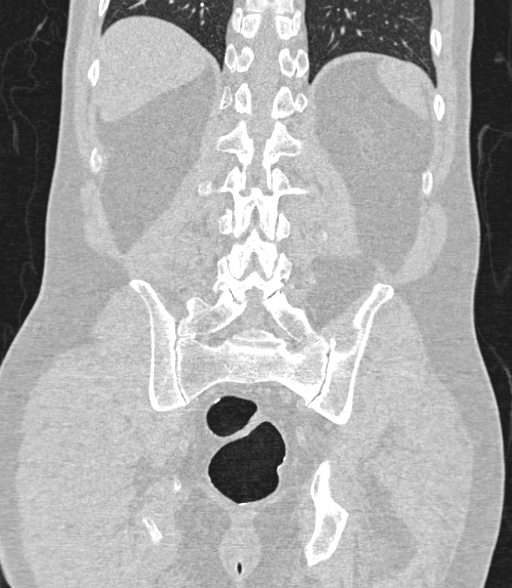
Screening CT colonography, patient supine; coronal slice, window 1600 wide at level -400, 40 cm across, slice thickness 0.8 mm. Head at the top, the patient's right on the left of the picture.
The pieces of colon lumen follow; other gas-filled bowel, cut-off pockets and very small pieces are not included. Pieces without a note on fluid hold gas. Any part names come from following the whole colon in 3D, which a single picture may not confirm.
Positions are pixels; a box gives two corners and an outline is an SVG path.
Colon lumen: 2 pieces.
Rectosigmoid region at x1=207 y1=396 x2=256 y2=435: 2.6 cm wide. Rectum near the sigmoid colon, near the midline, at x1=209 y1=422 x2=284 y2=502: 4.8 cm wide, gas, with bright residue at its wall.